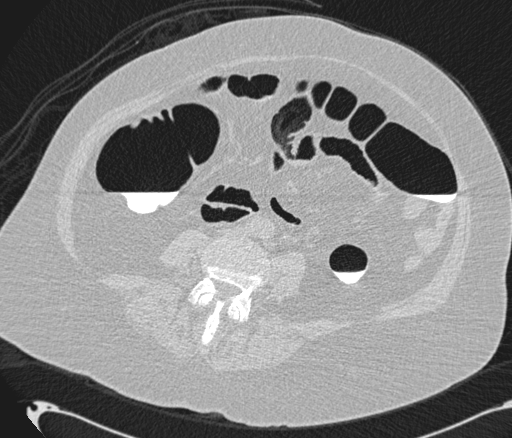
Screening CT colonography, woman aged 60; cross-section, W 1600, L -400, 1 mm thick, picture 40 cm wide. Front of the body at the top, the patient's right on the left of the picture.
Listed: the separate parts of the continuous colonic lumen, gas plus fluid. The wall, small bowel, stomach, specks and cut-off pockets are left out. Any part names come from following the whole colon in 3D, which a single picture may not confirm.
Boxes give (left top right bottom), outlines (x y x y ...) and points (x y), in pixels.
The fluid lies against the back wall of the bowel, so the patient is supine.
Height: about 2 cm above the top of the iliac crests. The open lumen of the colon shows in 6 places.
| Part | Side | Place | Width | Content |
| --- | --- | --- | --- | --- |
| ascending colon near the cecum | on the patient's right | outline (188 104 202 106 216 118 218 134 212 152 199 163 187 153 191 172 168 202 149 212 129 209 98 179 97 161 105 144 120 128 135 129 144 119 152 123 154 117 163 121 163 110 173 122 173 108) | 6.3 cm | about 10% fluid, contrast-tagged, about 1010 HU, up to 18 mm deep, fluid at (107 190 176 212) |
| transverse colon | on the patient's left | outline (321 82 326 82 329 84 330 89 322 101 321 105 317 106 314 100 312 90 317 84) | 1.1 cm | filled with gas |
| transverse colon | on the patient's left | (326 87 356 119) | 1.9 cm | filled with gas |
| descending colon | on the patient's left | (330 245 366 282) | 2.6 cm | fluid fills about 25%, tagged (880 HU), up to 11 mm deep, fluid at (335 269 363 282) |
| transverse colon | on the patient's left | (349 104 385 139) | 2.0 cm | no fluid |
| transverse colon | on the patient's left | outline (388 123 410 131 447 157 456 184 451 200 414 196 378 169 369 157 366 145) | 4.0 cm | 5% of it is fluid, tagged (880 HU), up to 8 mm deep, fluid at (416 192 455 201) |